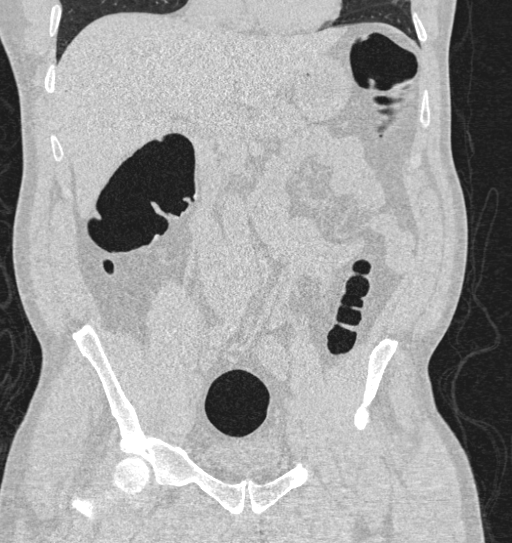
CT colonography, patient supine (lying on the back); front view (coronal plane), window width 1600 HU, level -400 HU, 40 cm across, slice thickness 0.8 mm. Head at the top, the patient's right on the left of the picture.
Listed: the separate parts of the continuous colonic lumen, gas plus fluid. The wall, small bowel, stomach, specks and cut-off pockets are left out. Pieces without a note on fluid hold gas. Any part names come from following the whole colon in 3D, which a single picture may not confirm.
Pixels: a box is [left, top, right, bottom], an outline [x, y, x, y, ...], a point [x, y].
The open lumen of the colon shows in 8 places.
1. Right colic (hepatic) flexure running into the ascending colon, on the patient's right: outline [170, 134, 179, 134, 191, 144, 193, 200, 189, 196, 181, 199, 187, 205, 179, 215, 164, 211, 151, 200, 154, 212, 166, 220, 163, 233, 155, 233, 155, 240, 129, 250, 108, 251, 92, 239, 88, 227, 90, 220, 102, 219, 97, 209, 102, 191, 119, 167, 145, 144, 161, 142]; 4.7 cm wide; a trace of fluid.
2. Cecum, on the patient's right: [104, 260, 112, 272]; 0.7 cm wide.
3. Rectosigmoid region, near the midline: [205, 370, 268, 435]; 4.7 cm wide.
4. Sigmoid-descending junction, on the patient's left: [328, 325, 355, 353]; 1.8 cm wide.
5. Descending colon near the sigmoid colon, on the patient's left: outline [356, 276, 360, 276, 365, 279, 368, 287, 366, 293, 359, 298, 362, 301, 361, 306, 349, 306, 351, 309, 359, 311, 360, 314, 360, 319, 357, 324, 349, 324, 338, 321, 337, 316, 339, 307, 343, 304, 341, 301, 347, 291, 347, 282, 352, 277]; 1.6 cm wide.
6. Left colic (splenic) flexure, on the patient's left: [350, 33, 416, 89]; 3.3 cm wide.
7. Descending colon, on the patient's left: [353, 260, 369, 274]; 1.1 cm wide.
8. Descending colon near the left colic (splenic) flexure, on the patient's left: [375, 96, 391, 104]; 0.5 cm wide.